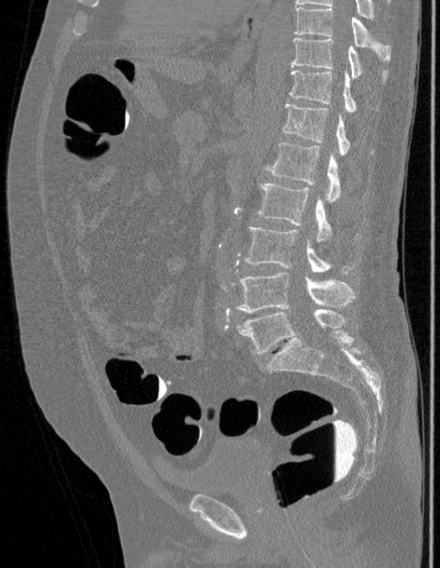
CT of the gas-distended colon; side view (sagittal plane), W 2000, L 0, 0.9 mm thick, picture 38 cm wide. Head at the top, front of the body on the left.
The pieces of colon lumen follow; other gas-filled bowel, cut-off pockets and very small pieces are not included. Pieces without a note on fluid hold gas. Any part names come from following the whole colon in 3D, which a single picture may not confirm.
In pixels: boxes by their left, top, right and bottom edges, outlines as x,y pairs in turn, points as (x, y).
Position: supine (face up), as the fluid layers on the back side.
The plane lies in the midline. Colon lumen: 6 pieces.
1. Loop of colon: (l=64, t=74, r=129, b=157); 4.0 cm wide; a little fluid, tagged bright, near 680 HU, up to 5 mm deep, fluid at (l=124, t=104, r=129, b=124).
2. Loop of colon: (l=106, t=359, r=157, b=404); 2.6 cm wide; gas, with bright residue at its wall.
3. Loop of colon: (l=152, t=394, r=200, b=454); 2.7 cm wide; gas-filled; some tagged residue lies along the wall.
4. Loop of colon: (l=220, t=399, r=256, b=435); 2.7 cm wide; gas, with bright residue at its wall.
5. Loop of colon: outline (293,391,303,391,324,399,331,406,335,406,338,412,336,414,327,413,312,419,308,425,284,435,273,424,272,413,276,400); 3.1 cm wide; under 5% fluid, tagged bright, near 490 HU, up to 7 mm deep, fluid at (l=331, t=406, r=338, b=414).
6. Rectum: outline (334,422,346,422,355,430,357,448,350,470,337,482,281,505,282,494,277,490,273,471,287,463,312,460,316,456,312,452,292,452,293,441); 3.6 cm wide; about 30% fluid, tagged bright, near 910 HU, up to 22 mm deep, fluid at (l=332, t=422, r=357, b=482).